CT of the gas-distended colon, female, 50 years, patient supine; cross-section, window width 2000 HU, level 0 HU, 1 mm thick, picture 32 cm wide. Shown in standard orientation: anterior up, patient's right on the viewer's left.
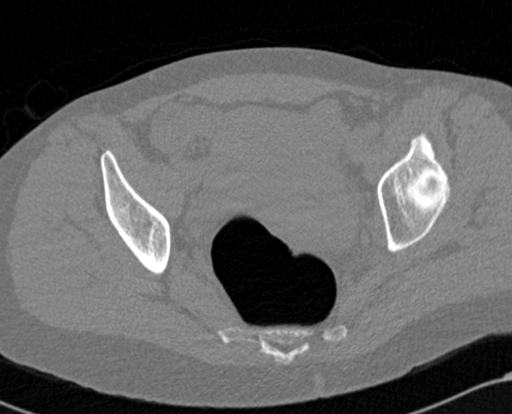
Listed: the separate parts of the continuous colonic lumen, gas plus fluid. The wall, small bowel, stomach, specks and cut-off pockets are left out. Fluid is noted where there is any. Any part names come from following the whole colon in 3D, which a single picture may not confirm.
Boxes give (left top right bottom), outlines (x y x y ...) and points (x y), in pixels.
Level: about 13 cm below the top of the iliac crests. The open lumen of the colon shows in one place.
1. Rectum near the sigmoid colon, near the midline: (212 218 335 324); 4.7 cm wide.